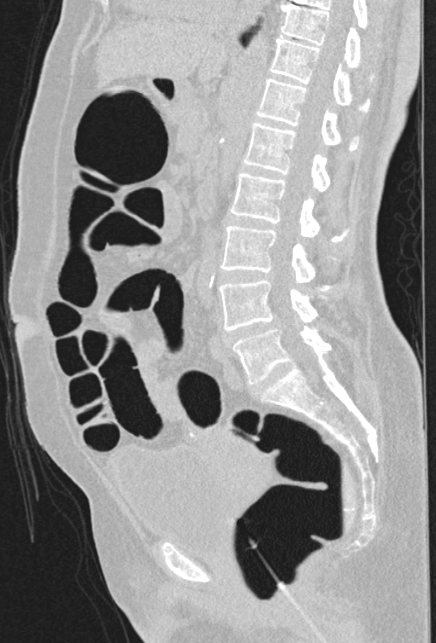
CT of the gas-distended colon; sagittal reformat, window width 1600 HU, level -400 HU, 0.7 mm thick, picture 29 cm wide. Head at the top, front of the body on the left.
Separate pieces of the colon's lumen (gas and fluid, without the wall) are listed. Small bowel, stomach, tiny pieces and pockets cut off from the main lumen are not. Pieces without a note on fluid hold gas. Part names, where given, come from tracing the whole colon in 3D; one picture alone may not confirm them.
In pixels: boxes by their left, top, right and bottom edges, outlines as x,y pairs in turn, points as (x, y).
Position: supine, as the fluid layers on the posterior side.
The plane lies in the midline. Colon lumen: 5 pieces.
1. Transverse colon: (l=75, t=91, r=167, b=184); 5.5 cm wide.
2. Transverse colon: (l=81, t=173, r=117, b=191); 0.4 cm wide.
3. Sigmoid colon: (l=179, t=371, r=219, b=426); 2.6 cm wide.
4. Sigmoid colon: (l=234, t=411, r=258, b=434); 1.3 cm wide.
5. Rectum near the sigmoid colon: outline (267,415,304,424,337,454,339,468,347,468,354,480,349,490,339,488,339,498,352,498,358,516,353,534,341,533,328,539,311,533,309,537,319,543,319,548,296,564,288,583,279,579,257,549,276,587,269,597,263,598,246,582,238,560,237,521,272,487,287,485,316,491,329,487,322,480,298,480,282,474,276,461,281,450,260,449,256,442,261,440,258,434); 4.3 cm wide; about 5% fluid, about 130 HU, up to 13 mm deep, fluid at (l=340, t=468, r=354, b=490) and (l=340, t=496, r=358, b=534).